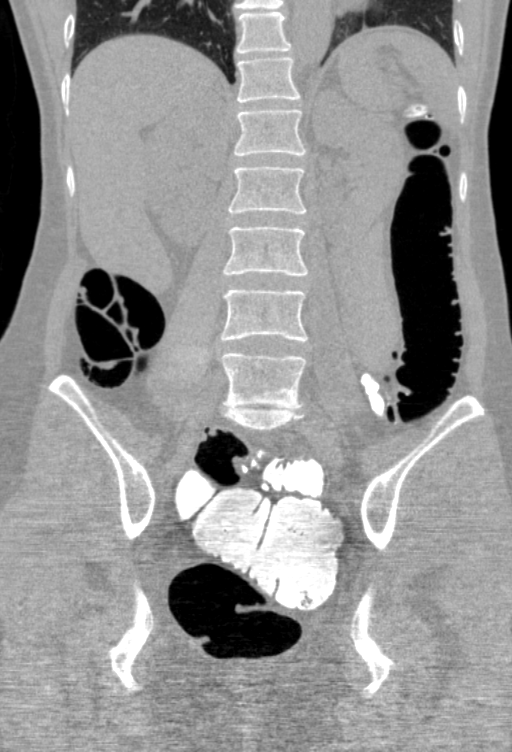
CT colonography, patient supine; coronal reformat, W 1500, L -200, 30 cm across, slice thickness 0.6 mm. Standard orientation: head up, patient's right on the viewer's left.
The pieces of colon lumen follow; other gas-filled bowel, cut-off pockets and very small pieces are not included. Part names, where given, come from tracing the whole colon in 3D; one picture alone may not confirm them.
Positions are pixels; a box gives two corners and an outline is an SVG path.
Colon lumen: 7 pieces.
1. Rectum, near the midline: outline M201 564H215L230 571L260 594L262 603H235L236 614L273 612L297 623L300 630L294 643L276 654L258 656H216L205 650L203 645L211 638L187 632L169 602L173 579Z; 3.8 cm wide; filled with gas.
2. Ascending colon running into the cecum, across the midline: outline M188 471L206 479L214 496L224 490L251 489L272 504L283 497L311 499L331 512L343 525V539L334 553L337 569L327 598L314 609H290L274 593L265 591L248 572L195 546L192 521L182 520L176 507L177 489Z; 5.3 cm wide; fluid-filled, almost no gas, tagged (570 HU).
3. Sigmoid colon, near the midline: outline M219 430L222 433L230 434L246 449L245 454H235L230 459L233 472L238 477L237 481L232 484L219 483L202 469L195 458L200 445L210 437L218 436Z; 1.9 cm wide; no fluid.
4. Sigmoid colon, near the midline: x1=263 y1=459 x2=325 y2=491; 1.8 cm wide; filled with fluid, tagged bright, near 830 HU.
5. Sigmoid-descending junction, on the patient's left: outline M364 374L370 375L378 385L377 393L383 401V410L381 414L376 413L372 409L370 396L366 391L362 381V377Z; 0.8 cm wide; filled with fluid, contrast-tagged, about 1440 HU.
6. Descending colon near the sigmoid colon, on the patient's left: x1=391 y1=156 x2=461 y2=421; 3.3 cm wide; filled with gas.
7. Descending colon near the left colic (splenic) flexure, on the patient's left: x1=406 y1=121 x2=439 y2=148; 1.5 cm wide; no fluid.